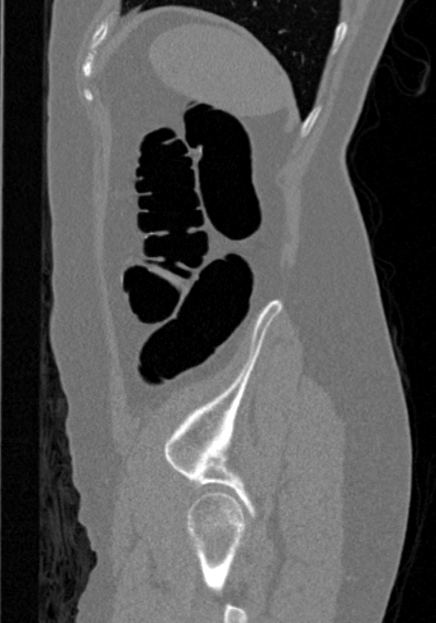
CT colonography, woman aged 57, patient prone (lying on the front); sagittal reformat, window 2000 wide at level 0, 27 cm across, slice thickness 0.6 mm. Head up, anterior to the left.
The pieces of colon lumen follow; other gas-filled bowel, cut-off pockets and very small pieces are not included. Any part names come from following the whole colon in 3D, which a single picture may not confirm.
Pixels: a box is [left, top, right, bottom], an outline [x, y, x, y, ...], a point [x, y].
The plane lies 11 cm left of the midline. Colon lumen: 4 pieces.
Transverse colon at [124, 266, 178, 321]: 2.7 cm wide, no fluid. Transverse colon at [136, 128, 207, 277]: 2.9 cm wide, gas-filled, no fluid. Descending colon near the sigmoid colon at outline [228, 255, 239, 256, 251, 272, 243, 318, 198, 364, 171, 378, 160, 376, 158, 383, 147, 380, 139, 369, 144, 345, 157, 330, 178, 318, 201, 271, 213, 261, 225, 261]: 3.7 cm wide, gas-filled, no fluid. Descending colon at outline [200, 104, 233, 116, 248, 139, 250, 182, 260, 220, 257, 228, 242, 238, 226, 236, 207, 213, 199, 176, 204, 146, 189, 145, 184, 119, 186, 111]: 3.2 cm wide, no fluid.